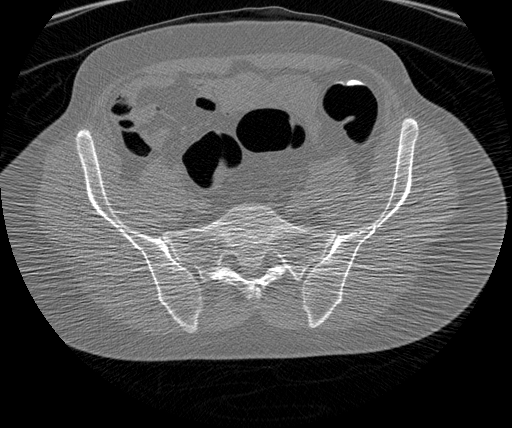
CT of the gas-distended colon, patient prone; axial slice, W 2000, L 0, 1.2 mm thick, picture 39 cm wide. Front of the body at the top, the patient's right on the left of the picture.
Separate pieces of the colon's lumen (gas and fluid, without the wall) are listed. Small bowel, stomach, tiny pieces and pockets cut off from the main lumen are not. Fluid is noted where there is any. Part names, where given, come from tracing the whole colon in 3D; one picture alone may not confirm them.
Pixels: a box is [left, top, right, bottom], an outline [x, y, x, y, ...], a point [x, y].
The slice lies about 6 cm below the top of the iliac crests. The open lumen of the colon shows in 3 places.
1. Colon, on the patient's right: outline [209, 132, 220, 138, 222, 134, 231, 137, 240, 150, 241, 158, 238, 163, 229, 166, 223, 156, 219, 157, 210, 178, 211, 182, 205, 187, 190, 176, 183, 161, 183, 155]; 2.5 cm wide.
2. Colon, near the midline: [236, 109, 304, 151]; 3.2 cm wide.
3. Colon, on the patient's left: [323, 81, 376, 142]; 2.6 cm wide; about 5% fluid, tagged bright, near 1290 HU, up to 5 mm deep, fluid at [340, 81, 363, 86].